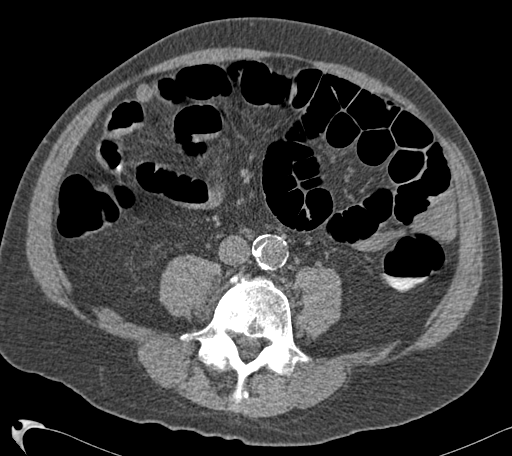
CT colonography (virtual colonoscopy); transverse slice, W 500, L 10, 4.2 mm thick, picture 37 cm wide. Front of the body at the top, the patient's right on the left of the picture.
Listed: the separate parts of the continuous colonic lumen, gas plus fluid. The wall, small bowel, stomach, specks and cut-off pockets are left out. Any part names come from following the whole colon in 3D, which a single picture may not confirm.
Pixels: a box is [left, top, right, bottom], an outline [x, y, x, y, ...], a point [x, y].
Patient supine (lying on the back): fluid settles along the back wall.
Height: about 1 cm above the top of the iliac crests. 3 separate pieces of colon lumen.
1. Ascending colon near the right colic (hepatic) flexure, on the patient's right: outline [73, 176, 81, 177, 92, 192, 106, 195, 116, 208, 117, 215, 113, 219, 109, 217, 103, 199, 98, 209, 99, 225, 97, 227, 79, 227, 78, 234, 65, 235, 61, 232, 58, 222, 63, 216, 60, 197, 64, 182]; 2.7 cm wide; gas only.
2. Cecum-ascending junction, on the patient's right: [119, 190, 130, 204]; 0.8 cm wide; filled with gas.
3. Descending colon near the sigmoid colon, on the patient's left: [385, 237, 443, 289]; 2.8 cm wide; 20% of it is fluid, about 190 HU, up to 12 mm deep, fluid at [386, 273, 425, 289].